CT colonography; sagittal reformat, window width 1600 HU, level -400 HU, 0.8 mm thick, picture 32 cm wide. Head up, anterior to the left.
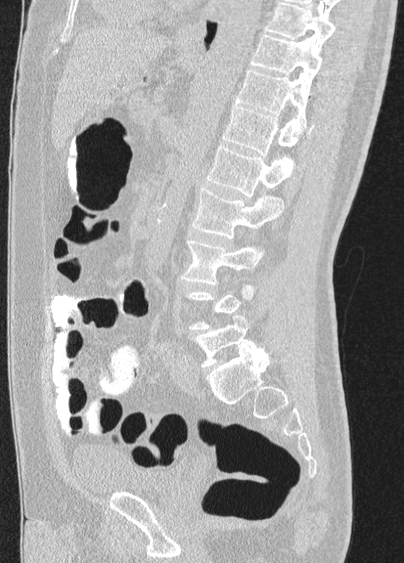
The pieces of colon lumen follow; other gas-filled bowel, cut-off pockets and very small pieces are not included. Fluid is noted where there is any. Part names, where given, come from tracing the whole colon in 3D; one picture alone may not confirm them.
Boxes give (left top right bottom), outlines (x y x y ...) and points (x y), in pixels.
Position: prone (face down), as the fluid layers on the anterior side.
The plane lies 2 cm left of the midline. Colon lumen: 5 pieces.
1. Transverse colon: (68 119 131 209); 4.7 cm wide; 10% of it is fluid, tagged (710 HU), up to 9 mm deep, fluid at (68 136 79 198).
2. Sigmoid colon: (121 413 145 442); 1.6 cm wide.
3. Sigmoid colon: (133 447 157 466); 1.4 cm wide.
4. Sigmoid colon: outline (168 415 176 415 183 420 186 427 186 438 183 442 175 445 171 462 164 465 160 463 160 449 150 440 150 436 161 420); 2.2 cm wide.
5. Rectum: outline (204 421 222 429 239 425 256 432 284 449 297 463 296 482 269 517 248 519 204 510 204 497 216 482 269 482 262 475 221 470 216 444 204 441 200 435 199 425); 3.3 cm wide.